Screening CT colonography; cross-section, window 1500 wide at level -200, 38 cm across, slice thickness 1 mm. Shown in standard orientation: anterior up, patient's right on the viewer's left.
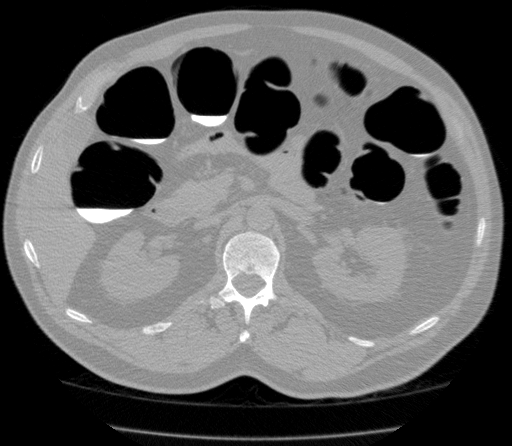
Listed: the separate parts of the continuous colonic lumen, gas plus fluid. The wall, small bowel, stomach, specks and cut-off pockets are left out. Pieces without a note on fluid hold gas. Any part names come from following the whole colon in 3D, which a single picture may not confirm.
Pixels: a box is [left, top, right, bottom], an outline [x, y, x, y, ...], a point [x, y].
Position: supine (face up), as the fluid layers on the back side.
Height: about 10 cm above the iliac crests. 10 separate pieces of colon lumen.
1. Ascending colon near the hepatic flexure, on the patient's right: [71, 142, 161, 224]; 4.9 cm wide; fluid fills about 15%, tagged (1110 HU), up to 14 mm deep, fluid at [77, 206, 133, 224].
2. Transverse colon near the hepatic flexure, on the patient's right: [97, 67, 173, 143]; 4.7 cm wide; 5% of it is fluid, contrast-tagged, about 1030 HU, up to 5 mm deep, fluid at [133, 137, 164, 143].
3. Transverse colon, on the patient's right: [177, 47, 235, 125]; 4.3 cm wide; 10% of it is fluid, contrast-tagged, about 1260 HU, up to 10 mm deep, fluid at [192, 113, 225, 125].
4. Sigmoid colon, near the midline: outline [273, 58, 284, 63, 289, 81, 286, 85, 268, 80, 263, 82, 273, 90, 292, 93, 299, 104, 299, 115, 296, 123, 285, 130, 279, 144, 267, 152, 257, 153, 249, 148, 246, 139, 258, 135, 251, 130, 238, 130, 235, 116, 250, 74, 260, 63]; 3.5 cm wide.
5. Sigmoid colon, on the patient's left: [303, 131, 339, 186]; 2.4 cm wide.
6. Sigmoid colon, on the patient's left: [339, 65, 364, 94]; 1.6 cm wide.
7. Sigmoid colon, on the patient's left: [351, 144, 404, 200]; 3.2 cm wide.
8. Descending colon, on the patient's left: [364, 87, 444, 152]; 3.9 cm wide.
9. Descending colon, on the patient's left: [427, 163, 460, 198]; 2.3 cm wide.
10. Descending colon, on the patient's left: [439, 199, 457, 213]; 1.0 cm wide.